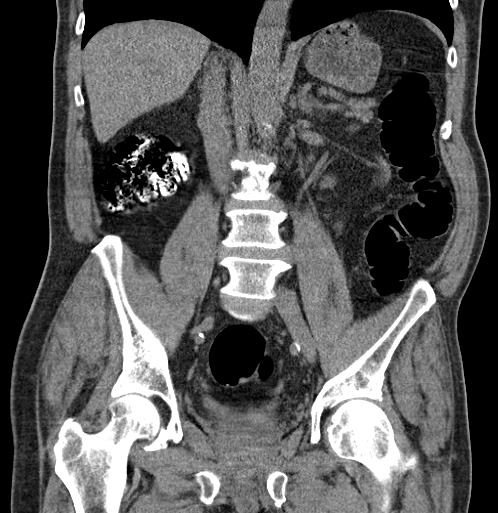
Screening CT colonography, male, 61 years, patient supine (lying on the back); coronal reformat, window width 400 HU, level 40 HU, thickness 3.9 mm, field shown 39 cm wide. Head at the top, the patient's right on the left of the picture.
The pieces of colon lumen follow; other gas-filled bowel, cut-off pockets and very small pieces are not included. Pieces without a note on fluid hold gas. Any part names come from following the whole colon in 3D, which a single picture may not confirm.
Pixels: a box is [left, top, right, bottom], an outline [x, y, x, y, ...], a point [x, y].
Colon lumen: 7 pieces.
| Part | Side | Place | Width | Content |
| --- | --- | --- | --- | --- |
| hepatic flexure running into the ascending colon | on the patient's right | outline [144, 136, 161, 138, 183, 153, 187, 157, 188, 176, 172, 181, 174, 188, 170, 194, 163, 195, 159, 186, 153, 187, 151, 190, 157, 194, 155, 199, 143, 201, 139, 194, 134, 199, 136, 207, 113, 211, 108, 205, 117, 202, 112, 189, 110, 192, 109, 173, 106, 171, 111, 167, 121, 174, 117, 180, 128, 179, 130, 177, 124, 173, 132, 169, 120, 163, 116, 156, 119, 156, 123, 145, 126, 145, 124, 150, 128, 150, 131, 144, 128, 139, 133, 146, 139, 143, 136, 141, 139, 137] | 3.8 cm | both gas and fluid |
| sigmoid colon near the rectum | near the midline | [210, 328, 262, 382] | 3.5 cm | gas |
| upper rectum or lowest sigmoid colon | near the midline | [261, 360, 269, 374] | 0.6 cm | gas |
| sigmoid-descending junction | on the patient's left | [366, 222, 407, 289] | 2.3 cm | gas |
| descending colon near the left colic (splenic) flexure | on the patient's left | [380, 79, 437, 178] | 3.3 cm | gas |
| descending colon | on the patient's left | [401, 191, 450, 236] | 2.1 cm | gas |
| descending colon | on the patient's left | [414, 182, 429, 189] | 0.5 cm | gas |